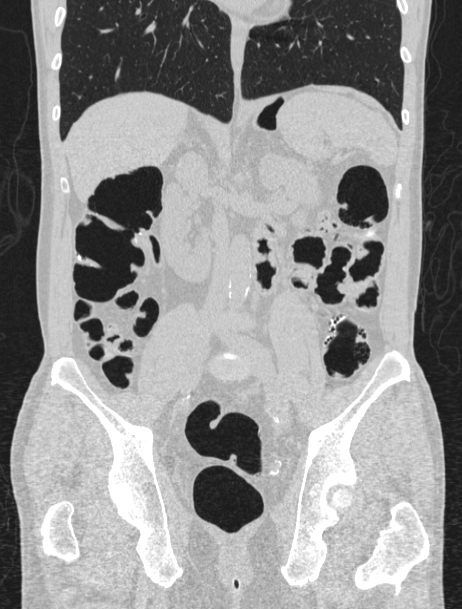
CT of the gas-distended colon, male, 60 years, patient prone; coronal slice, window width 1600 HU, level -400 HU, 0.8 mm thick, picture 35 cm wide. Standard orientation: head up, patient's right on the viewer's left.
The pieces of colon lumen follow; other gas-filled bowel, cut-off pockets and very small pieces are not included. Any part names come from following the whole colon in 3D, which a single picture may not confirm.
Boxes give (left top right bottom), outlines (x y x y ...) and points (x y), in pixels.
Colon lumen: 5 pieces.
Colon, on the patient's right, at outline (143 167 158 169 162 181 161 209 155 216 146 209 144 212 151 219 149 227 139 226 129 239 142 252 143 263 130 262 129 271 135 273 134 278 112 297 82 297 75 288 75 265 95 269 102 266 77 251 77 227 89 225 94 216 111 230 126 229 91 209 89 198 103 181): 3.4 cm wide, gas-filled; some tagged residue lies along the wall. Colon, near the midline, at outline (208 401 217 404 219 412 209 421 210 429 214 429 223 417 231 413 248 417 256 424 260 447 259 470 249 473 237 464 238 456 234 453 222 459 202 455 192 446 185 432 188 417 198 405): 3.0 cm wide, gas only. Rectum, near the midline, at (194 466 262 531): 4.1 cm wide, no fluid. Colon, on the patient's left, at outline (346 321 356 328 354 346 356 347 358 343 365 343 361 347 364 349 365 347 368 348 368 356 364 362 358 360 356 368 348 376 331 369 332 373 329 374 324 356 329 350 330 343 340 332 337 329 339 324): 2.3 cm wide, gas-filled, no fluid. Colon, on the patient's left, at (337 166 387 227): 3.2 cm wide, no fluid.